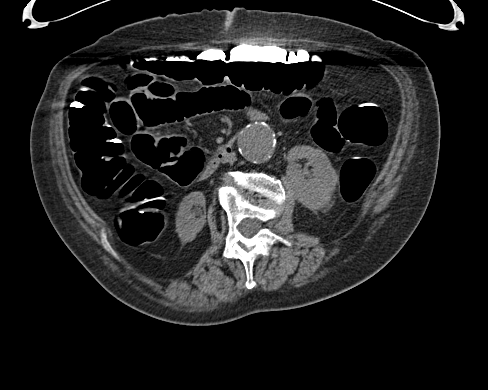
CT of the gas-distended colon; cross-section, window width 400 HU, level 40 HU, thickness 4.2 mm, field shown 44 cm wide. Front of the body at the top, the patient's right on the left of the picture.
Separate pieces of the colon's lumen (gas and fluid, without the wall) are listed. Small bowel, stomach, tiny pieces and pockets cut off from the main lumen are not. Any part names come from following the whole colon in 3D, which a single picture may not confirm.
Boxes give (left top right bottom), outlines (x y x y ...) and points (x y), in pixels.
Patient prone (face down): fluid settles along the front wall.
The slice lies about 6 cm above the iliac crests. 9 separate pieces of colon lumen.
1. Transverse colon running into the right colic (hepatic) flexure, on the patient's right: outline (82 92 90 93 103 105 100 126 110 128 114 133 114 136 105 138 104 142 121 146 120 152 101 154 99 157 105 163 115 159 124 161 95 194 88 192 82 185 84 172 75 157 80 150 73 149 71 144 71 104 79 102 82 108 92 106 76 99); 3.0 cm wide; under 5% fluid, tagged bright, near 1550 HU, up to 6 mm deep, fluid at (71 102 81 108).
2. Right colic (hepatic) flexure, on the patient's right: outline (127 167 131 169 131 173 112 191 105 195 100 195 116 181 117 178); 0.7 cm wide; no fluid.
3. Right colic (hepatic) flexure, on the patient's right: (123 177 141 192); 0.7 cm wide; filled with gas.
4. Ascending colon near the right colic (hepatic) flexure, on the patient's right: (124 212 162 242); 2.4 cm wide; no fluid.
5. Right colic (hepatic) flexure, on the patient's right: outline (147 182 152 182 156 184 161 190 160 193 154 196 144 196 142 198 132 199 137 189); 1.3 cm wide; gas only.
6. Transverse colon, across the midline: outline (242 44 305 51 320 60 321 73 312 83 304 81 301 87 285 93 283 89 278 92 264 85 250 89 243 82 238 85 233 82 228 74 220 81 204 83 196 75 176 78 134 65 144 64 148 59 164 63 168 57 194 59 206 50 228 54); 3.7 cm wide; fluid fills about 35%, contrast-tagged, about 1140 HU, up to 21 mm deep, fluid at (166 44 320 66).
7. Right colic (hepatic) flexure running into the ascending colon, on the patient's right: (148 200 162 206); 0.5 cm wide; gas-filled; some tagged residue lies along the wall.
8. Transverse colon near the splenic flexure, on the patient's left: (339 107 386 144); 2.9 cm wide; gas-filled; some tagged residue lies along the wall.
9. Descending colon near the splenic flexure, on the patient's left: (341 159 374 200); 2.6 cm wide; filled with gas.
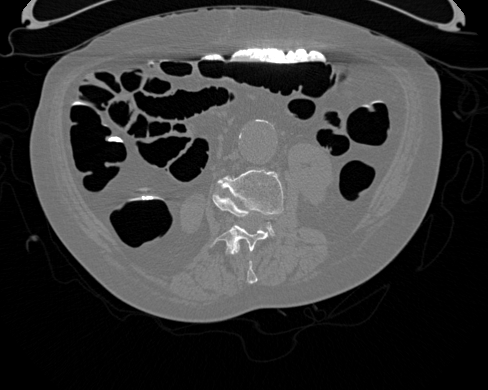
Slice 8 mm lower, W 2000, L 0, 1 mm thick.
The open lumen of the colon shows in 6 places.
1. Transverse colon running into the right colic (hepatic) flexure, on the patient's right: outline (75 101 84 102 98 115 100 124 108 128 110 133 104 136 106 142 122 143 125 148 123 160 103 162 106 168 117 167 118 170 98 190 85 187 83 179 93 172 80 170 73 155 70 131 78 123 72 121 70 116); 3.2 cm wide; under 5% fluid, tagged (630 HU), up to 4 mm deep, fluid at (73 101 85 105).
2. Ascending colon near the right colic (hepatic) flexure, on the patient's right: (110 200 171 246); 3.7 cm wide; gas, with bright residue at its wall.
3. Transverse colon, on the patient's right: (161 62 191 75); 1.2 cm wide; no fluid.
4. Transverse colon, across the midline: outline (266 47 320 52 325 65 330 66 328 78 330 83 334 76 333 83 319 96 302 92 302 84 290 93 282 94 279 89 274 92 263 85 240 82 228 75 212 77 200 71 198 64 206 55 217 54 227 59 241 49); 3.7 cm wide; 35% of it is fluid, tagged (1180 HU), up to 18 mm deep, fluid at (203 47 326 66).
5. Descending colon near the splenic flexure, on the patient's left: (340 161 374 199); 2.7 cm wide; gas-filled, no fluid.
6. Transverse colon near the splenic flexure, on the patient's left: (347 103 388 144); 2.9 cm wide; gas, with bright residue at its wall.
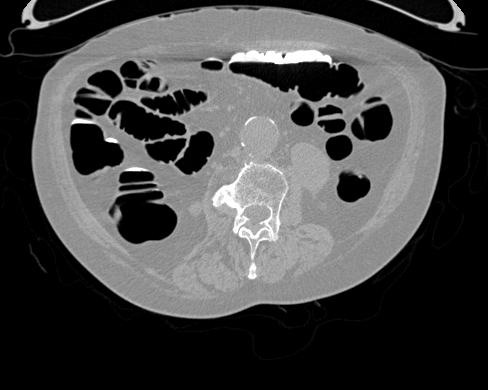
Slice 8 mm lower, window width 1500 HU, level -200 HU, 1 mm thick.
9 separate pieces of colon lumen.
1. Transverse colon running into the right colic (hepatic) flexure, on the patient's right: (71 124 122 174); 3.2 cm wide; gas-filled; some tagged residue lies along the wall.
2. Transverse colon near the right colic (hepatic) flexure, on the patient's right: (76 110 90 117); 0.5 cm wide; gas-filled, no fluid.
3. Ascending colon near the right colic (hepatic) flexure, on the patient's right: (115 191 176 242); 3.5 cm wide; no fluid.
4. Ascending colon near the cecum, on the patient's right: (120 172 152 182); 0.9 cm wide; gas-filled; some tagged residue lies along the wall.
5. Ascending colon near the cecum, on the patient's right: (120 184 155 189); 0.4 cm wide; filled with gas.
6. Transverse colon, on the patient's right: (202 58 221 69); 0.7 cm wide; gas only.
7. Transverse colon, on the patient's left: outline (251 50 283 54 316 50 330 57 336 71 341 64 352 67 358 79 356 86 362 84 362 87 347 96 338 93 332 96 328 91 320 99 311 100 300 94 297 84 285 91 259 77 234 72 230 68 232 56); 3.7 cm wide; fluid fills about 30%, contrast-tagged, about 1160 HU, up to 15 mm deep, fluid at (230 50 333 66).
8. Descending colon, on the patient's left: (337 173 369 201); 2.2 cm wide; gas-filled, no fluid.
9. Transverse colon, on the patient's left: (352 105 391 140); 2.5 cm wide; filled with gas.